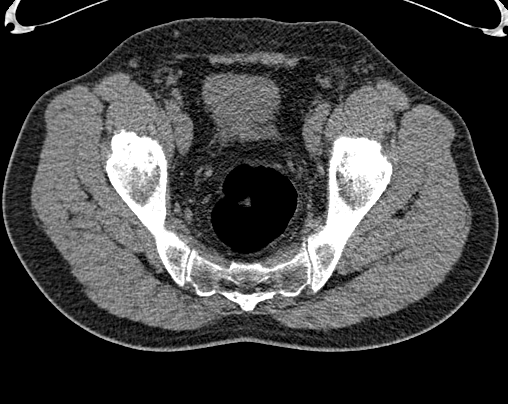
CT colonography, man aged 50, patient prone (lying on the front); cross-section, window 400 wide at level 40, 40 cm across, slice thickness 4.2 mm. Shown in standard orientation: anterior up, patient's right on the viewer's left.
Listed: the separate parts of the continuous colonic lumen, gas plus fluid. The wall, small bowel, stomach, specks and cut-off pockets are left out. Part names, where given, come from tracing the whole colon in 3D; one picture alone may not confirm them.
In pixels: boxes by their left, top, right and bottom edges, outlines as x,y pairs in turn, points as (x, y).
The slice lies about 10 cm below the top of the iliac crests. The open lumen of the colon shows in one place.
Rectum near the sigmoid colon, across the midline, at (l=214, t=168, r=295, b=249): 3.4 cm wide, filled with gas.
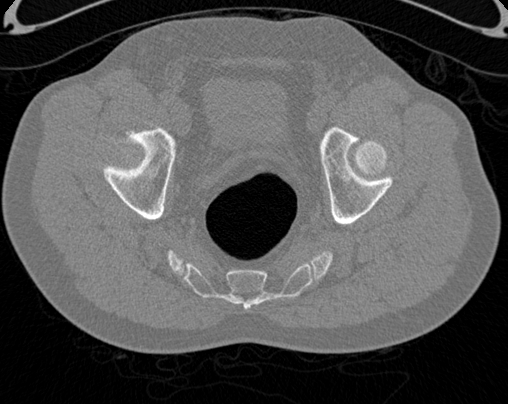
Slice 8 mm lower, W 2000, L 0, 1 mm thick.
One piece of colon lumen.
Rectum, across the midline, at (l=206, t=174, r=296, b=259): 5.7 cm wide, gas only.
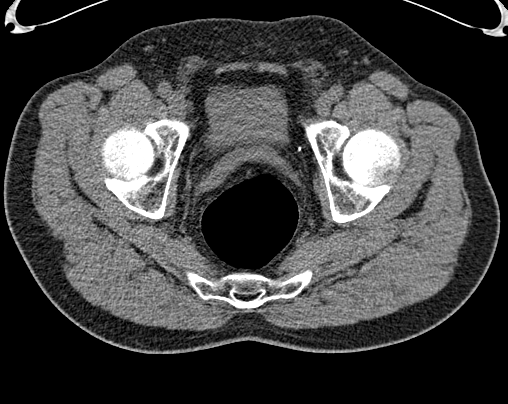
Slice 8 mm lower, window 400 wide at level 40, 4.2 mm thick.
Colon lumen: one piece.
Rectum, near the midline, at (l=203, t=178, r=297, b=266): 6.1 cm wide, gas only.